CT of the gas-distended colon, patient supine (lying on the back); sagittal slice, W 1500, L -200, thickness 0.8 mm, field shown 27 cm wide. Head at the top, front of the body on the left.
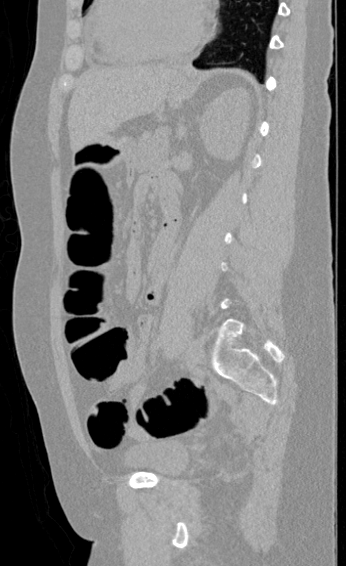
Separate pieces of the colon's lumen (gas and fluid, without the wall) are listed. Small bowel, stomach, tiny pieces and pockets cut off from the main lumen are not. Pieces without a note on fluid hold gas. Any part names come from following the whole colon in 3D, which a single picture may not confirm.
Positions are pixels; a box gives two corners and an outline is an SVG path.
The plane lies 4 cm left of the midline. The open lumen of the colon shows in 6 places.
1. Transverse colon: x1=64 y1=270 x2=102 y2=314; 1.9 cm wide.
2. Transverse colon: outline M78 317H95L102 319L103 321L101 320L98 323V327L96 330L69 342L65 333L67 321Z; 1.6 cm wide.
3. Transverse colon: x1=66 y1=169 x2=112 y2=265; 3.3 cm wide.
4. Transverse colon: outline M115 328L124 329L126 332L127 338L123 344L126 357L120 359L112 374L104 379L100 381L94 377L85 378L77 370L71 356L72 353Z; 3.0 cm wide.
5. Sigmoid colon: x1=88 y1=402 x2=127 y2=447; 2.5 cm wide.
6. Sigmoid colon: outline M181 379L189 380L196 388L203 389L206 400L204 416L199 417L191 428L182 432L161 437L152 435L138 423L137 411L140 410L143 420L148 423L149 416L144 403L160 396L167 406L171 405L164 392L169 388L174 390L175 382Z; 2.6 cm wide.